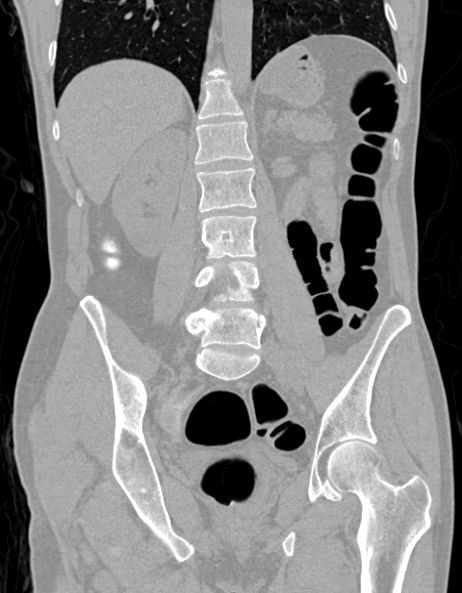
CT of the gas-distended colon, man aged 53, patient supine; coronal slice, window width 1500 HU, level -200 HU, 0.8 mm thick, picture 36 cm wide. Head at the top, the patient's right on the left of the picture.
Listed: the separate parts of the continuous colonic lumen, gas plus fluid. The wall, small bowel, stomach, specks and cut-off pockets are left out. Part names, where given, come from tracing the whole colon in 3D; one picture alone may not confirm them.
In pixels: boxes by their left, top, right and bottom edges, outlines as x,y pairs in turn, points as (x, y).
Colon lumen: 12 pieces.
1. Ascending colon near the cecum, on the patient's right: (l=101, t=238, r=119, b=253); 1.1 cm wide; filled with fluid, tagged bright, near 360 HU.
2. Upper cecum or lowest ascending colon, on the patient's right: (l=103, t=256, r=121, b=269); 1.1 cm wide; fluid-filled, almost no gas, tagged bright, near 420 HU.
3. Rectosigmoid region, near the midline: (l=186, t=391, r=249, b=445); 4.1 cm wide; filled with gas.
4. Rectum, near the midline: (l=202, t=460, r=253, b=504); 3.1 cm wide; gas-filled, no fluid.
5. Sigmoid colon, on the patient's left: (l=253, t=385, r=286, b=423); 2.2 cm wide; filled with gas.
6. Sigmoid colon, on the patient's left: (l=270, t=422, r=304, b=450); 1.6 cm wide; gas-filled, no fluid.
7. Descending colon near the sigmoid colon, on the patient's left: (l=339, t=200, r=380, b=309); 3.1 cm wide; gas only.
8. Descending colon, on the patient's left: (l=349, t=175, r=374, b=196); 1.5 cm wide; gas only.
9. Sigmoid-descending junction, on the patient's left: (l=350, t=315, r=359, b=328); 0.7 cm wide; gas only.
10. Descending colon running into the left colic (splenic) flexure, on the patient's left: (l=351, t=73, r=397, b=131); 2.4 cm wide; no fluid.
11. Descending colon, on the patient's left: (l=352, t=144, r=380, b=173); 2.1 cm wide; gas-filled, no fluid.
12. Descending colon, on the patient's left: (l=365, t=135, r=384, b=145); 0.7 cm wide; no fluid.